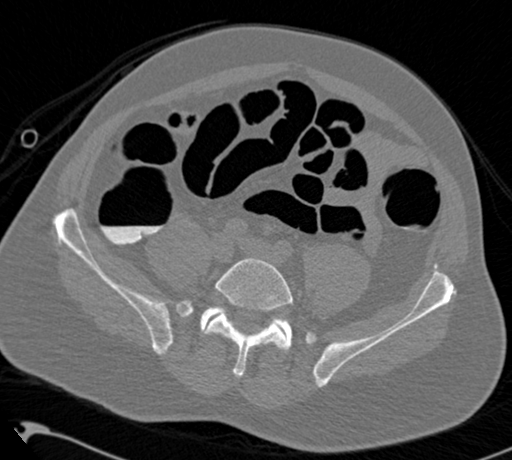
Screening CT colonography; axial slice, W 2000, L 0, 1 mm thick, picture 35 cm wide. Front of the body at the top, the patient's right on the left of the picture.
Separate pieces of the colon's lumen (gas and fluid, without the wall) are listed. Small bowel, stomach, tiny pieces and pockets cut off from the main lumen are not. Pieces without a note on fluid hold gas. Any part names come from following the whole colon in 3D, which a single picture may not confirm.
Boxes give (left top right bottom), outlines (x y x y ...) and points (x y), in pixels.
Position: supine, as the fluid layers on the back side.
Height: about 3 cm below the top of the iliac crests. The open lumen of the colon shows in 2 places.
Cecum, on the patient's right, at (99 167 171 244): 3.9 cm wide, fluid fills about 20%, tagged bright, near 610 HU, up to 15 mm deep, fluid at (101 223 163 244). Junction of the sigmoid and descending colon, on the patient's left, at (383 169 439 225): 3.2 cm wide.